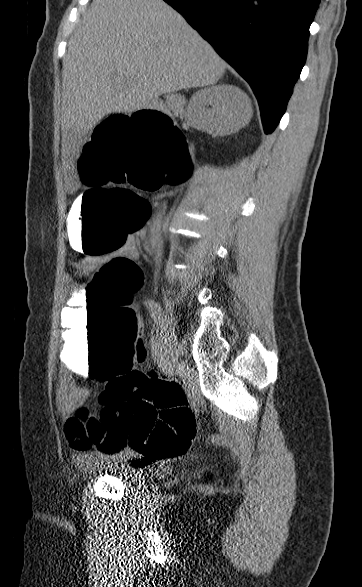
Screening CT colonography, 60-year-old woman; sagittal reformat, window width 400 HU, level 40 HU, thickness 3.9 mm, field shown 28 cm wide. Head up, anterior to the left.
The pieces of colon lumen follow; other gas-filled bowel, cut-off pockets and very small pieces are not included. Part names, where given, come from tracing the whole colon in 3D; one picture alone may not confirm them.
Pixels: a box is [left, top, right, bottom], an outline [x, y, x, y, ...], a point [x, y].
The fluid lies against the anterior wall of the bowel, so the patient is prone.
The plane lies 5 cm right of the midline. Colon lumen: 3 pieces.
1. Cecum near the ascending colon: [62, 258, 141, 378]; 5.0 cm wide; about 25% fluid, tagged (970 HU), up to 23 mm deep, fluid at [62, 292, 90, 375].
2. Transverse colon: [67, 190, 148, 254]; 4.7 cm wide; fluid fills about 20%, tagged (720 HU), up to 14 mm deep, fluid at [67, 195, 84, 252].
3. Transverse colon running into the right colic (hepatic) flexure: [79, 111, 189, 190]; 4.8 cm wide; gas only.